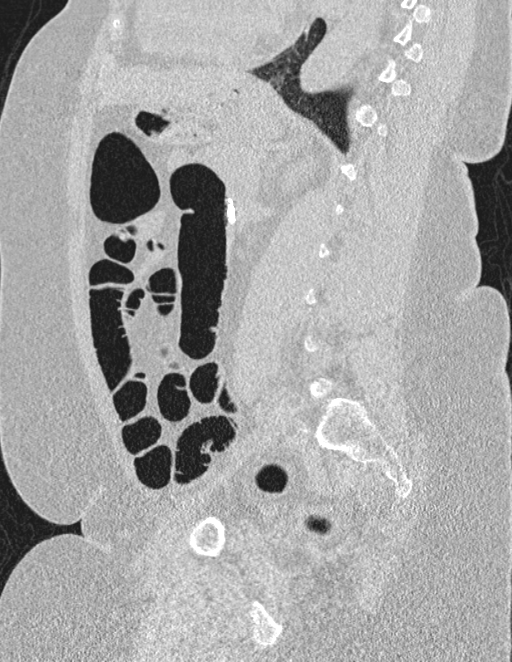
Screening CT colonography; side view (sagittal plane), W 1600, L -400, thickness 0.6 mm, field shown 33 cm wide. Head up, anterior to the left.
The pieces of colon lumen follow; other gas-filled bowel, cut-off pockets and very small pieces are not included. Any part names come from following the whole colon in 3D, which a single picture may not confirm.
In pixels: boxes by their left, top, right and bottom edges, outlines as x,y pairs in turn, points as (x, y).
The fluid lies against the posterior wall of the bowel, so the patient is supine.
The plane lies 3 cm left of the midline. The open lumen of the colon shows in 3 places.
Colonic loop at (l=90, t=133, r=159, b=223): 4.1 cm wide, gas-filled, no fluid. Colonic loop at (l=170, t=165, r=234, b=358): 3.3 cm wide, fluid fills about 5%, contrast-tagged, about 460 HU, up to 8 mm deep, fluid at (l=223, t=200, r=234, b=249). Colonic loop at (l=256, t=466, r=286, b=491): 1.5 cm wide, gas only.